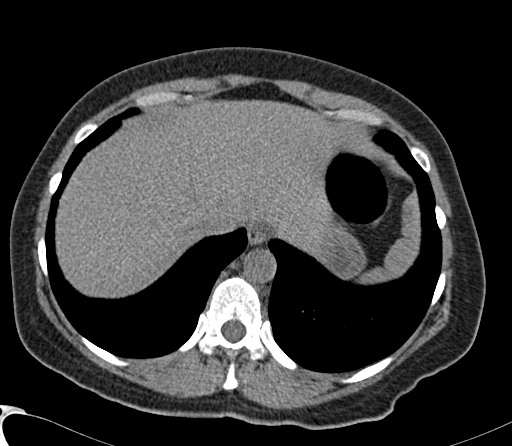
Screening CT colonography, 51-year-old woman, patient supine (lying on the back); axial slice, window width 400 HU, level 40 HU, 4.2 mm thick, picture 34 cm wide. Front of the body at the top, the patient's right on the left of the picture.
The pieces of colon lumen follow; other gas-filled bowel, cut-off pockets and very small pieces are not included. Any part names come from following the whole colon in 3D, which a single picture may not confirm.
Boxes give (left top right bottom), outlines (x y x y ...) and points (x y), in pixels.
Height: about 18 cm above the iliac crests. Colon lumen: one piece.
Colonic loop, on the patient's left, at (329 159 383 220): 3.6 cm wide, gas only.